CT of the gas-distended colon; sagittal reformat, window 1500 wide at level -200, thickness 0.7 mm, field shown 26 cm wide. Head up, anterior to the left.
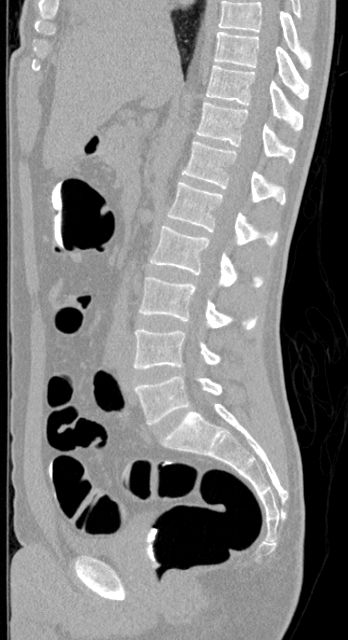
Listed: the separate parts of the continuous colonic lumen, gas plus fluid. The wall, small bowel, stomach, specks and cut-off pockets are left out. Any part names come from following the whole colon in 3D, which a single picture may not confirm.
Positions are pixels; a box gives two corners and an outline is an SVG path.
Patient prone (lying on the front): fluid settles along the front wall.
The plane lies in the midline. 6 separate pieces of colon lumen.
| Part | Place | Width | Content |
| --- | --- | --- | --- |
| sigmoid colon | outline M60 456H67L79 462L83 469L79 481H87L90 485L86 495L70 517L62 509L55 484L48 473L49 464Z | 2.3 cm | fluid fills about 5%, tagged bright, near 700 HU, up to 4 mm deep, fluid at x1=48 y1=464 x2=52 y2=477 |
| transverse colon | x1=52 y1=179 x2=113 y2=250 | 3.4 cm | fluid fills about 15%, tagged (880 HU), up to 10 mm deep, fluid at x1=52 y1=182 x2=64 y2=247 |
| sigmoid colon | outline M104 496L116 504L119 519L118 527L112 532H89L86 529V521L89 515L87 512L81 526L78 527L76 524L77 520L87 507L88 506L87 512H91L93 507Z | 2.1 cm | no fluid |
| sigmoid colon | x1=130 y1=461 x2=149 y2=498 | 1.4 cm | gas-filled, no fluid |
| rectum near the sigmoid colon | outline M212 470L234 476L252 493L261 518L257 536L241 550L228 547V557L219 563L171 567L159 578L157 570L162 564L156 557L155 542L148 540L158 518L180 505L218 513L227 510L223 503H209L202 496V479Z | 4.5 cm | a little fluid, contrast-tagged, about 1050 HU, up to 8 mm deep, fluid at x1=148 y1=528 x2=158 y2=541 |
| sigmoid colon | x1=159 y1=464 x2=196 y2=497 | 2.4 cm | gas-filled, no fluid |